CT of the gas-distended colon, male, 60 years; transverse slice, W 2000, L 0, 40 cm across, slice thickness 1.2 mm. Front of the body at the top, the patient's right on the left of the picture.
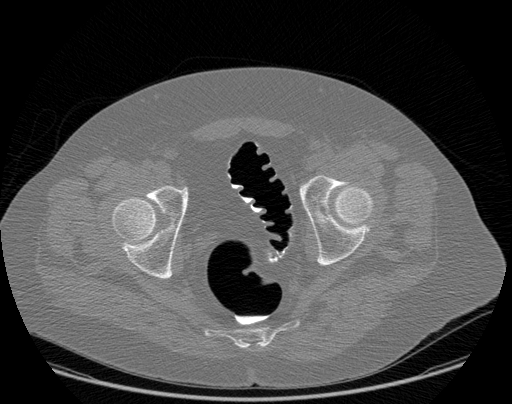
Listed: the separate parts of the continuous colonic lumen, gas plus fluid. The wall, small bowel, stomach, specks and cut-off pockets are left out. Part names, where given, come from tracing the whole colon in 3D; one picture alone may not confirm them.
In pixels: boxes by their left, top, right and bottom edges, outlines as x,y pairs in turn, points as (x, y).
Position: supine (face up), as the fluid layers on the posterior side.
The slice lies about 12 cm below the iliac crests. 2 separate pieces of colon lumen.
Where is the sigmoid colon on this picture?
Near the midline, outline (247,142,256,147,255,153,258,156,264,153,267,155,269,161,260,168,262,171,269,168,273,170,274,174,268,181,280,181,283,186,280,193,287,196,290,204,283,212,290,214,291,225,285,231,286,245,280,249,275,248,270,241,281,243,284,238,278,232,266,228,273,226,275,222,261,218,267,212,263,207,265,206,262,205,260,211,254,211,241,198,240,192,244,186,231,182,231,161), 2.3 cm wide, fluid fills about 5%, tagged bright, near 1150 HU, fluid at (l=241, t=195, r=261, b=211).
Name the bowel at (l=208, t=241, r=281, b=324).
Rectum, 3.1 cm wide, 5% of it is fluid, contrast-tagged, about 1260 HU, up to 9 mm deep, fluid at (l=235, t=314, r=269, b=324).